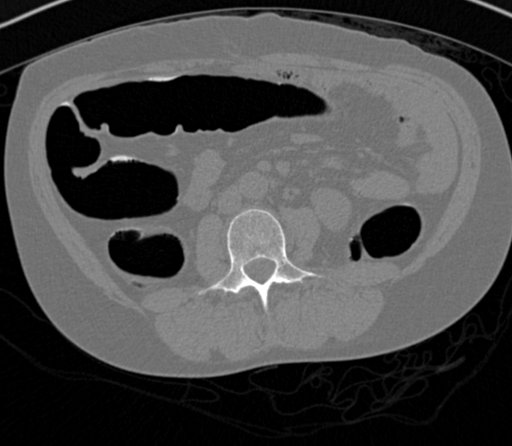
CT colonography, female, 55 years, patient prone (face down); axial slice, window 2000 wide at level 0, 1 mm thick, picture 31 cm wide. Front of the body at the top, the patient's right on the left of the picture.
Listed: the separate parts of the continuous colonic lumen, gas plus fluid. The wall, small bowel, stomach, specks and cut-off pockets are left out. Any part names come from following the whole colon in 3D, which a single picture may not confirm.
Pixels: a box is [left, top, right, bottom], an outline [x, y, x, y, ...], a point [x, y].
Height: about 4 cm above the iliac crests. The open lumen of the colon shows in 5 places.
| Part | Side | Place | Width | Content |
| --- | --- | --- | --- | --- |
| transverse colon | on the patient's right | outline [60, 107, 68, 107, 78, 130, 95, 139, 99, 146, 93, 162, 70, 168, 76, 178, 83, 180, 112, 157, 134, 157, 135, 163, 155, 166, 174, 177, 175, 203, 159, 213, 119, 218, 90, 216, 73, 208, 54, 181, 47, 157, 48, 126] | 3.5 cm | under 5% fluid, tagged (510 HU), up to 5 mm deep, fluid at [111, 155, 135, 163] |
| transverse colon | on the patient's right | [74, 75, 324, 136] | 3.3 cm | a little fluid, tagged bright, near 410 HU, up to 4 mm deep, fluid at [133, 77, 173, 82] |
| ascending colon | on the patient's right | [109, 231, 183, 276] | 2.5 cm | gas-filled, no fluid |
| descending colon | on the patient's left | [351, 240, 359, 259] | 0.6 cm | no fluid |
| descending colon | on the patient's left | [361, 206, 419, 257] | 2.7 cm | no fluid |